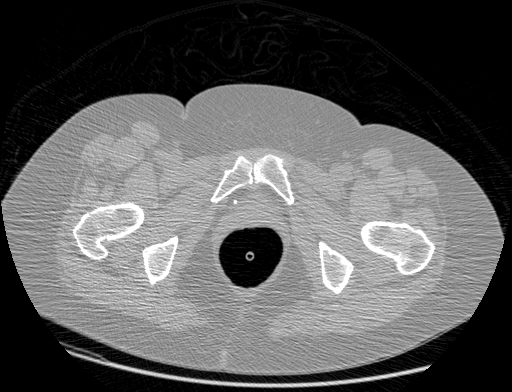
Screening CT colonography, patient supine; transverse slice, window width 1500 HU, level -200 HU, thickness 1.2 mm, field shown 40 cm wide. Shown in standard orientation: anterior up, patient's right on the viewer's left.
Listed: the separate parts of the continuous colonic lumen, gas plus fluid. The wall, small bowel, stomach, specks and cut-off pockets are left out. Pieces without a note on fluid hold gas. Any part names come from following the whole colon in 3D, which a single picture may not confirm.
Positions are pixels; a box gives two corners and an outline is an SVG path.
The slice lies about 16 cm below the iliac crests. Colon lumen: one piece.
| Part | Side | Place | Width |
| --- | --- | --- | --- |
| rectum | near the midline | x1=219 y1=228 x2=282 y2=286 | 4.2 cm |
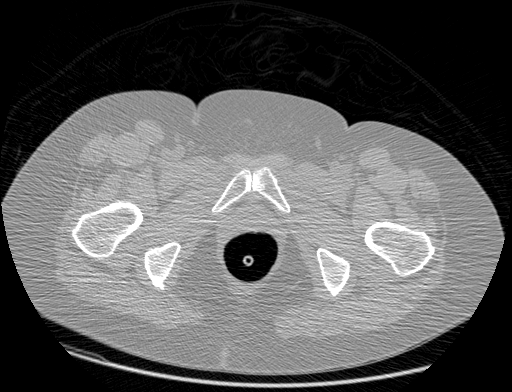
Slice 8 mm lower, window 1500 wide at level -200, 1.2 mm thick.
One piece of colon lumen.
| Part | Side | Place | Width |
| --- | --- | --- | --- |
| rectum | near the midline | x1=224 y1=233 x2=276 y2=280 | 3.6 cm |
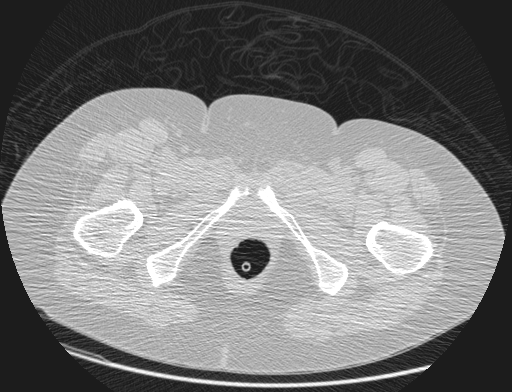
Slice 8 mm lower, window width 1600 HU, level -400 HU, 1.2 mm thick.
The open lumen of the colon shows in one place.
| Part | Side | Place | Width |
| --- | --- | --- | --- |
| rectum | near the midline | outline M245 240H256L263 243L269 254L268 260L264 263L265 265L262 269L256 274H249V276H252L248 278L241 276L236 271L231 259L232 253L237 252L234 249L240 248L239 244Z | 2.4 cm |